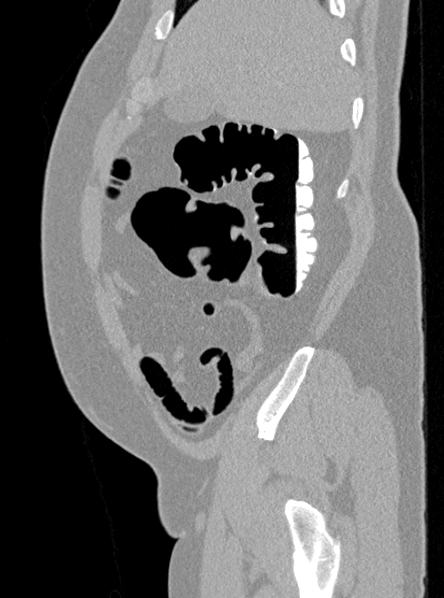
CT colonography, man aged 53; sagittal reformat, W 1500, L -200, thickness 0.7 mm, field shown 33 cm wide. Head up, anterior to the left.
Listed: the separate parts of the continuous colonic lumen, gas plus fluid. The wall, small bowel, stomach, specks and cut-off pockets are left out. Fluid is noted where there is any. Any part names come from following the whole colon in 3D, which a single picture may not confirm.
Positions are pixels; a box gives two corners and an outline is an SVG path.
The fluid lies against the back wall of the bowel, so the patient is supine.
The plane lies 11 cm right of the midline. Colon lumen: 3 pieces.
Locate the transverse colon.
x1=112 y1=159 x2=129 y2=179, 1.2 cm wide.
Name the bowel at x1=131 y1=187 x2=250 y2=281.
Cecum near the ascending colon, 3.9 cm wide.
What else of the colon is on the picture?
Stretch from the right colic (hepatic) flexure to the cecum-ascending junction, outline M228 123L238 131L245 126L249 134L253 125L261 126L263 136L271 129L276 141L290 134L303 142L312 162V179L298 185L312 190L310 207L302 212L314 225L301 231L310 233L316 249L308 252L314 258L301 286L289 295L270 292L258 261L266 251L288 252L261 235L262 228L275 224L258 223L256 208L264 202L252 195L258 183L275 175L267 170L256 176L261 163L255 162L244 169L246 178L237 180L232 167L228 182L221 174V185L212 180V189L203 192L181 180L176 145L191 136L205 142L202 131L210 126L217 127L223 143Z, 3.1 cm wide, 20% of it is fluid, contrast-tagged, about 880 HU, up to 17 mm deep, fluid at x1=294 y1=139 x2=316 y2=290.